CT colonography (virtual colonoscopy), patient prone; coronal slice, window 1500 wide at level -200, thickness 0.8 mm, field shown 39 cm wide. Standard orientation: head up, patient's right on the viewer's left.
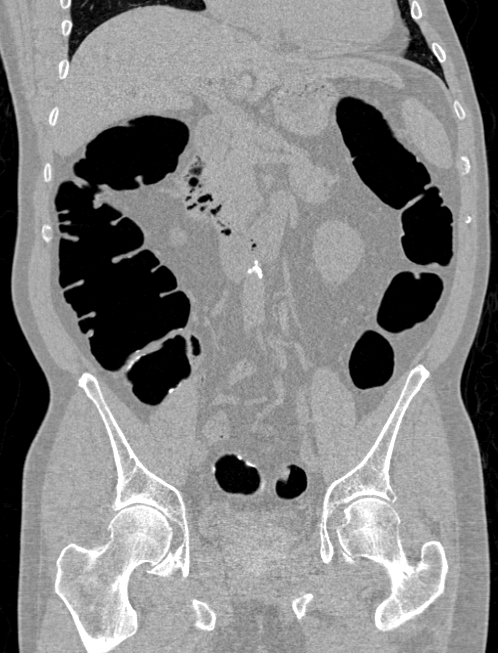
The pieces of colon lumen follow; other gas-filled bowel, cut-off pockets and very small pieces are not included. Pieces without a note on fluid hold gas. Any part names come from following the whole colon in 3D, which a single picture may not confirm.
Boxes give (left top right bottom), outlines (x y x y ...) and points (x y), in pixels.
7 separate pieces of colon lumen.
| Part | Side | Place | Width | Content |
| --- | --- | --- | --- | --- |
| stretch from the right colic (hepatic) flexure to the cecum-ascending junction | on the patient's right | outline (145 116 187 128 174 170 151 183 138 174 133 188 97 183 92 207 109 206 120 213 109 221 112 226 127 218 142 233 139 247 110 261 149 251 158 261 149 270 164 266 176 282 158 296 182 292 189 310 183 327 132 351 109 370 92 353 94 330 84 333 79 324 96 312 78 316 64 296 85 280 64 287 59 281 60 240 74 243 80 237 61 231 60 225 72 222 60 221 59 214 70 211 58 211 55 200 64 182 90 185 74 166 86 158 91 141) | 5.3 cm | gas |
| cecum | on the patient's right | outline (176 336 184 340 184 353 189 364 188 375 170 387 159 402 151 404 142 401 134 393 134 385 128 378 128 373 142 356 161 349 164 342) | 3.3 cm | gas, with bright residue at its wall |
| upper rectum or lowest sigmoid colon | near the midline | (215 455 259 493) | 2.4 cm | gas-filled; some tagged residue lies along the wall |
| sigmoid colon | on the patient's left | outline (292 465 301 469 304 472 306 481 305 487 299 494 295 496 281 496 278 494 276 489 277 482 280 481 285 484 287 483 291 472 290 466) | 1.4 cm | gas |
| descending colon near the splenic flexure | on the patient's left | outline (346 97 374 107 392 137 425 168 429 182 422 187 435 187 442 201 439 206 446 207 451 214 451 256 446 264 417 263 406 255 402 214 425 194 421 192 395 208 364 182 353 164 357 157 352 156 337 122 337 106) | 4.1 cm | gas |
| junction of the sigmoid and descending colon | on the patient's left | (349 331 393 388) | 3.4 cm | gas |
| descending colon | on the patient's left | (377 272 442 332) | 3.6 cm | gas |